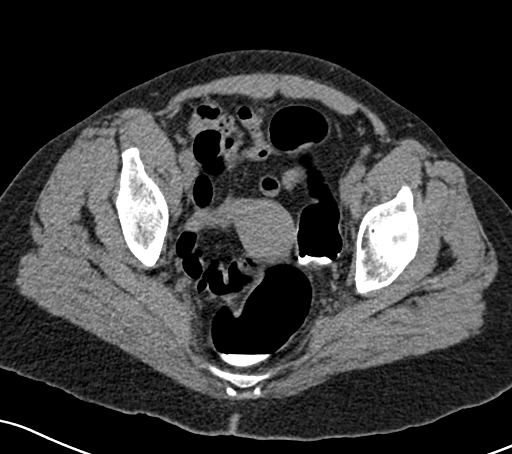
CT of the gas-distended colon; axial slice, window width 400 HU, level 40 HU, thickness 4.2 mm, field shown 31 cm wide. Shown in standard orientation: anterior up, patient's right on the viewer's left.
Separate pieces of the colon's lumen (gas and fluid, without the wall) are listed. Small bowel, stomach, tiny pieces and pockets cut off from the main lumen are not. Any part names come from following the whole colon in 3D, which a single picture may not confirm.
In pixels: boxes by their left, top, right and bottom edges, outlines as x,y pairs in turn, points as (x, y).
Position: supine, as the fluid layers on the back side.
Height: about 11 cm below the iliac crests. The open lumen of the colon shows in 3 places.
1. Rectum, near the midline: outline (277,269,295,271,307,283,308,301,303,318,265,358,248,364,225,360,214,340,215,322,220,316,232,321,240,318,255,290); 3.4 cm wide; 10% of it is fluid, tagged bright, near 880 HU, up to 9 mm deep, fluid at (l=221, t=351, r=269, b=364).
2. Sigmoid colon, on the patient's left: (l=271, t=108, r=325, b=148); 2.2 cm wide; gas-filled, no fluid.
3. Sigmoid colon, on the patient's left: (l=299, t=201, r=340, b=263); 2.4 cm wide; fluid fills about 10%, tagged (500 HU), up to 7 mm deep, fluid at (l=299, t=253, r=331, b=263).